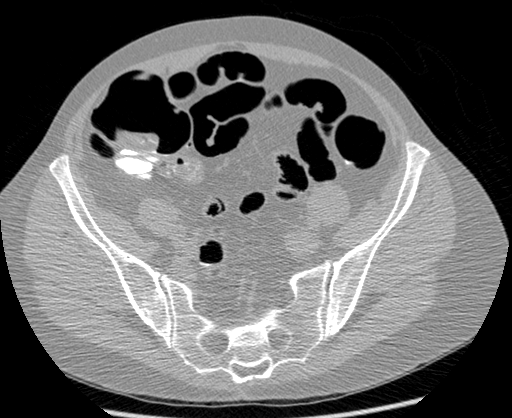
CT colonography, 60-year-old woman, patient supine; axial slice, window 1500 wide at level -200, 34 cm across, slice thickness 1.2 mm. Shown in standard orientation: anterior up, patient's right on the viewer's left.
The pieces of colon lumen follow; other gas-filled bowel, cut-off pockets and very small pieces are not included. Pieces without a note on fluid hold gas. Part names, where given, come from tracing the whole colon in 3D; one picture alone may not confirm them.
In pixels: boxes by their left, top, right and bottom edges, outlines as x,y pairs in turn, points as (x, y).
The slice lies about 7 cm below the iliac crests. The open lumen of the colon shows in 4 places.
| Part | Side | Place | Width |
| --- | --- | --- | --- |
| cecum-ascending junction | on the patient's right | (l=91, t=135, r=111, b=155) | 0.7 cm |
| cecum | on the patient's right | outline (132,71,139,72,132,76,133,80,148,81,153,76,158,77,167,101,173,106,172,111,187,115,189,135,175,151,158,155,160,137,154,131,116,126,111,139,93,123,94,110,106,99,111,84) | 3.4 cm |
| sigmoid colon | on the patient's right | (l=200, t=242, r=221, b=262) | 1.1 cm |
| sigmoid-descending junction | on the patient's left | (l=336, t=116, r=384, b=168) | 2.9 cm |
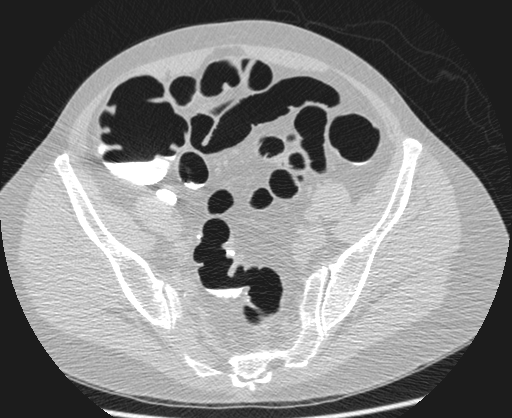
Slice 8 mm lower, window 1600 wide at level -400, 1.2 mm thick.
Colon lumen: 4 pieces.
| Part | Side | Place | Width | Content |
| --- | --- | --- | --- | --- |
| cecum | on the patient's right | outline (143,76,153,78,163,89,161,96,146,101,168,103,187,127,181,145,173,141,169,144,174,152,172,159,163,176,152,183,137,183,106,165,106,153,121,151,123,146,102,139,111,128,102,126,100,120,105,112,111,116,116,113,117,105,108,104,115,89) | 3.7 cm | fluid fills about 20%, tagged (2140 HU), up to 20 mm deep, fluid at (l=105, t=154, r=172, b=183) |
| sigmoid colon near the rectum | near the midline | outline (212,219,223,221,228,228,228,237,219,248,224,250,227,259,231,259,226,271,228,277,235,276,239,267,244,272,252,268,268,268,278,276,281,291,274,312,267,313,252,301,249,293,253,292,249,291,251,286,248,284,242,285,236,295,228,296,212,293,203,284,199,269,205,265,203,261,194,259,194,252,202,242,204,225) | 1.9 cm | about 5% fluid, tagged bright, near 1050 HU, up to 7 mm deep, fluid at (l=207, t=286, r=241, b=296) |
| rectosigmoid region | near the midline | (l=245, t=307, r=258, b=321) | 0.6 cm | gas |
| sigmoid-descending junction | on the patient's left | (l=329, t=114, r=378, b=161) | 2.7 cm | gas |
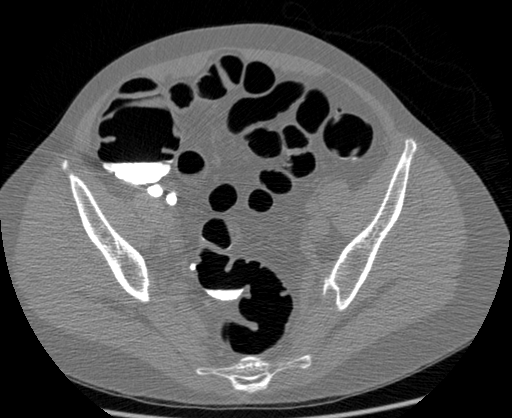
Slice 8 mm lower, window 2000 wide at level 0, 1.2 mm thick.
The open lumen of the colon shows in 6 places.
| Part | Side | Place | Width | Content |
| --- | --- | --- | --- | --- |
| cecum | on the patient's right | (l=98, t=107, r=178, b=184) | 3.4 cm | fluid fills about 25%, tagged (2260 HU), up to 17 mm deep, fluid at (l=103, t=159, r=169, b=184) |
| cecum | on the patient's right | (l=104, t=99, r=130, b=114) | 0.5 cm | gas |
| cecum | on the patient's right | (l=120, t=78, r=155, b=92) | 0.8 cm | gas |
| sigmoid colon near the rectum | near the midline | outline (203,252,227,256,223,267,226,273,237,260,246,264,254,261,279,280,285,289,278,294,289,295,292,308,273,344,258,353,244,353,233,349,227,334,223,336,224,329,228,329,225,326,230,323,253,332,259,329,259,324,247,319,239,308,243,298,251,298,251,285,242,285,239,295,233,299,210,295,200,282,197,269) | 2.4 cm | fluid fills about 5%, contrast-tagged, about 1580 HU, up to 9 mm deep, fluid at (l=205, t=287, r=242, b=299) |
| sigmoid colon | on the patient's right | (l=203, t=219, r=229, b=247) | 1.4 cm | gas |
| sigmoid colon | on the patient's left | (l=324, t=114, r=371, b=156) | 2.1 cm | gas |